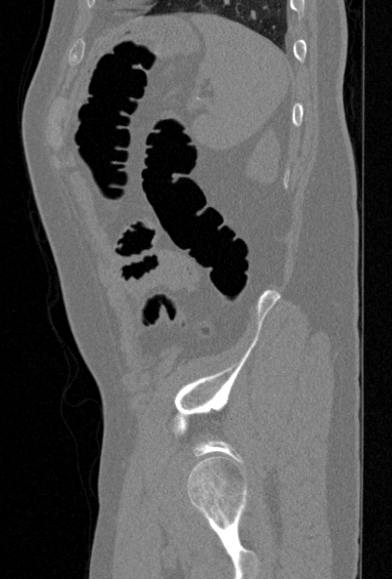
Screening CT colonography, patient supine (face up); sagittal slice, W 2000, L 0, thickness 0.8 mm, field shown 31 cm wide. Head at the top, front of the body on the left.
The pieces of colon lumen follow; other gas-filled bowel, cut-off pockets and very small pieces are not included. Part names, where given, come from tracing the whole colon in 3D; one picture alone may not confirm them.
Positions are pixels; a box gives two corners and an outline is an SVG path.
The plane lies 11 cm left of the midline. The open lumen of the colon shows in 3 places.
1. Left colic (splenic) flexure running into the transverse colon: outline M123 42L144 47L154 58L147 69L140 63L130 66L144 73L146 83L141 96L127 97L135 102L134 110L130 114L118 112L128 122L115 128L126 129L129 139L126 147L116 145L113 149L125 151L126 158L109 162L122 165L116 170L124 172L126 178L123 184L107 185L122 191L111 198L97 183L75 138L81 124L79 111L93 96L89 86L94 71L100 59L113 54L114 48Z; 3.3 cm wide; gas only.
2. Descending colon: outline M164 120H172L183 128L181 132L190 140L186 145L194 147L196 154L189 172L174 171L170 181L175 183L184 177L192 180L205 199L194 214L199 216L209 207L214 209L222 218L216 229L226 226L234 234L233 242L240 239L245 244L246 278L232 297L212 281L211 265H203L189 253V247L182 248L174 242L144 191L146 150L153 147L148 145L147 138L161 131L155 126Z; 3.3 cm wide; filled with gas.
3. Sigmoid-descending junction: outline M155 296H164L166 300L170 303L174 309L173 318H170L166 306L159 299L158 302L160 303L157 312L158 316L152 323L146 320L145 321L147 324H145L144 321L146 319L144 316V309L148 301Z; 1.1 cm wide; gas only.